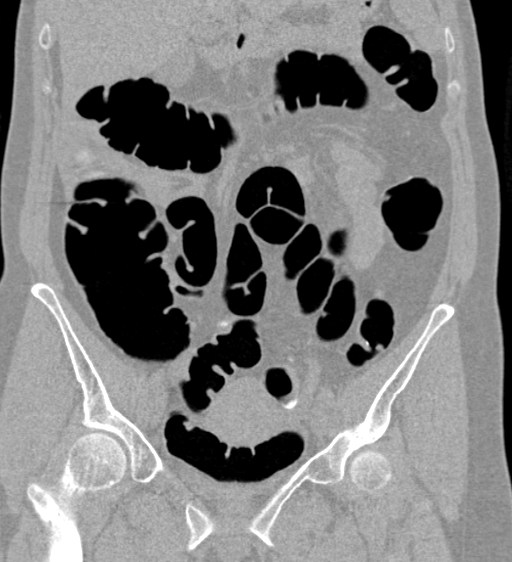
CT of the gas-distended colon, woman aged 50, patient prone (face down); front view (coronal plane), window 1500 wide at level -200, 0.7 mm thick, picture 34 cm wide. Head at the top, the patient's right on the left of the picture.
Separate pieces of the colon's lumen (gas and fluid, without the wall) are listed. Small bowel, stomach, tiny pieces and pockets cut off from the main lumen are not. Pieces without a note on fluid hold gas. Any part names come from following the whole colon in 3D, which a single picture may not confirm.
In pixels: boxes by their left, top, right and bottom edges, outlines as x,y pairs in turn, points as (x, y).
9 separate pieces of colon lumen.
Cecum near the ascending colon, on the patient's right, at outline (114,179,130,185,123,199,126,204,140,199,153,209,154,218,137,236,145,240,158,223,165,232,165,246,148,254,144,261,160,258,159,268,167,276,172,299,161,312,166,315,171,309,179,309,186,317,188,343,173,358,140,358,113,341,102,329,86,286,77,279,67,257,67,226,75,227,81,235,89,229,69,216,71,208,83,203,105,207,108,202,96,196,78,200,78,186): 4.9 cm wide. Transverse colon running into the right colic (hepatic) flexure, on the patient's right, at outline (141,78,163,86,168,92,164,106,169,109,174,102,182,105,188,120,189,109,204,114,212,130,214,114,226,120,232,138,219,147,215,167,206,172,193,171,189,158,183,168,148,164,135,155,140,146,138,141,131,152,109,144,110,137,100,132,109,117,98,121,77,110,78,102,90,90,102,86,102,100,106,103,113,85): 3.7 cm wide. Sigmoid colon, near the midline, at outline (244,320,252,322,252,329,256,333,254,340,260,354,257,362,251,366,240,366,230,360,230,374,221,365,212,364,211,370,223,378,223,383,217,391,212,387,206,388,209,402,206,407,194,410,184,397,182,387,183,383,191,380,189,370,193,358,198,357,198,350,204,345,217,345,218,336,229,335,236,322): 2.1 cm wide. Sigmoid colon, near the midline, at (l=266, t=369, r=290, b=397): 1.5 cm wide. Transverse colon, on the patient's left, at (l=277, t=51, r=366, b=110): 2.7 cm wide. Transverse colon, on the patient's left, at (l=329, t=232, r=342, b=252): 0.8 cm wide. Sigmoid-descending junction, on the patient's left, at outline (371,300,382,300,390,308,392,313,392,335,385,347,382,343,377,342,371,357,365,359,361,364,353,364,347,354,353,344,359,345,365,352,372,352,370,343,361,332,363,321,369,318,367,308): 1.8 cm wide. Left colic (splenic) flexure, on the patient's left, at outline (373,27,384,27,401,35,409,46,410,54,421,51,428,56,436,93,432,104,425,110,417,110,397,93,398,88,409,82,407,77,396,83,387,81,386,78,401,67,398,63,380,72,366,59,363,43,368,30): 2.5 cm wide. Transverse colon, on the patient's left, at (l=382, t=179, r=441, b=250): 3.3 cm wide.